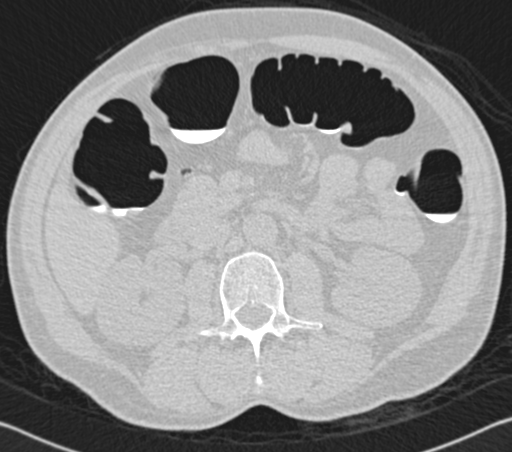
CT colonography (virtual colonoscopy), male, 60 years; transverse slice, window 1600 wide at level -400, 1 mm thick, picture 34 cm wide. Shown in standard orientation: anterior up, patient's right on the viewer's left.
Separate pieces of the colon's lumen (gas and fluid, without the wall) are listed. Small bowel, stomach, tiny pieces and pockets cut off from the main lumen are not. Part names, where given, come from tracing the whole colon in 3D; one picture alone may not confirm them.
Pixels: a box is [left, top, right, bottom], an outline [x, y, x, y, ...], a point [x, y].
Patient supine (lying on the back): fluid settles along the posterior wall.
Level: about 7 cm above the iliac crests. 4 separate pieces of colon lumen.
| Part | Side | Place | Width | Content |
| --- | --- | --- | --- | --- |
| ascending colon | on the patient's right | [73, 99, 166, 215] | 4.7 cm | 5% of it is fluid, tagged (470 HU), up to 7 mm deep, fluid at [91, 205, 144, 215] |
| transverse colon near the right colic (hepatic) flexure | on the patient's right | [151, 56, 238, 142] | 4.6 cm | fluid fills about 10%, tagged (1110 HU), up to 11 mm deep, fluid at [172, 127, 223, 142] |
| transverse colon | on the patient's left | outline [290, 54, 296, 59, 300, 55, 311, 56, 316, 65, 320, 58, 329, 58, 339, 67, 343, 61, 352, 61, 361, 65, 364, 73, 378, 70, 381, 80, 388, 79, 394, 90, 400, 90, 408, 99, 412, 121, 403, 131, 377, 136, 356, 148, 342, 141, 343, 134, 353, 132, 348, 120, 335, 128, 322, 128, 316, 125, 315, 111, 309, 122, 302, 123, 295, 121, 290, 108, 284, 105, 288, 123, 271, 123, 253, 105, 252, 78, 265, 60, 275, 59, 280, 71, 282, 58] | 3.7 cm | gas, with bright residue at its wall |
| descending colon | on the patient's left | [397, 150, 461, 212] | 2.8 cm | gas, with bright residue at its wall |